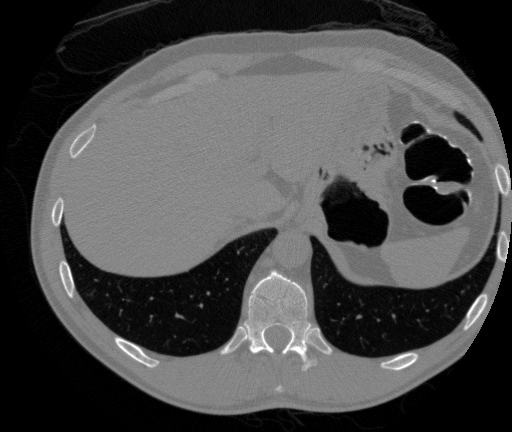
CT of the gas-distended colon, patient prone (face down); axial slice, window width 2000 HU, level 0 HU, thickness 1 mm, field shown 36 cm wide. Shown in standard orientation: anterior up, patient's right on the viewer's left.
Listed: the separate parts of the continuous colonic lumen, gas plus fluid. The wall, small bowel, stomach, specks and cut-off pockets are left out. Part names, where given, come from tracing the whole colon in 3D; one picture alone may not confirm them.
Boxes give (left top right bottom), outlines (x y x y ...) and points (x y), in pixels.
The slice lies about 19 cm above the iliac crests. The open lumen of the colon shows in 3 places.
Left colic (splenic) flexure running into the transverse colon, on the patient's left, at (402 125 423 142): 0.8 cm wide, no fluid. Descending colon running into the left colic (splenic) flexure, on the patient's left, at (403 186 467 224): 2.2 cm wide, gas, with bright residue at its wall. Left colic (splenic) flexure, on the patient's left, at (405 136 471 182): 2.5 cm wide, gas, with bright residue at its wall.